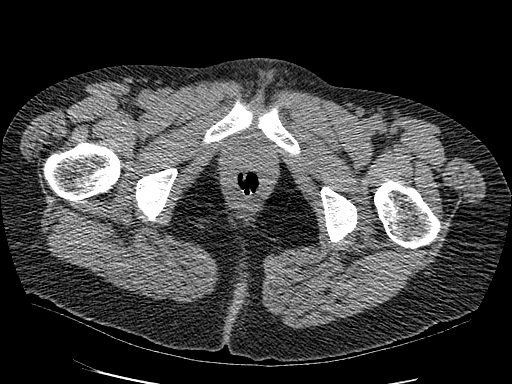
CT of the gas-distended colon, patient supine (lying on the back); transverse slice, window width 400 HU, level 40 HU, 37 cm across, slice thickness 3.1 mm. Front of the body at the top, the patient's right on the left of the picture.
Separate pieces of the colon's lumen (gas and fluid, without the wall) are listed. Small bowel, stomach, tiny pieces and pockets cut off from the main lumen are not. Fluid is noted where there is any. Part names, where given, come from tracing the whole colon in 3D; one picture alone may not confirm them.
In pixels: boxes by their left, top, right and bottom edges, outlines as x,y pairs in turn, points as (x, y).
Height: about 18 cm below the top of the iliac crests. The open lumen of the colon shows in one place.
1. Rectum, near the midline: (l=239, t=174, r=257, b=190); 0.7 cm wide.